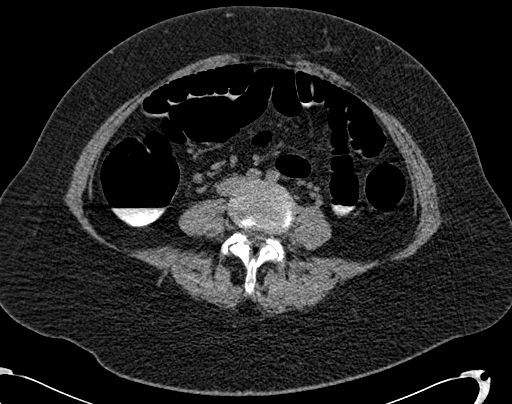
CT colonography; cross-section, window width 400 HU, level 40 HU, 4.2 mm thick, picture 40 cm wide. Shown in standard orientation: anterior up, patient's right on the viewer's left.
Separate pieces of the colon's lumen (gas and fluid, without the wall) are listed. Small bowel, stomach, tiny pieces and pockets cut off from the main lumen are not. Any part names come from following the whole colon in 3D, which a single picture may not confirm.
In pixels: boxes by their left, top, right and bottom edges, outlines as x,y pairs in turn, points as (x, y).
The fluid lies against the posterior wall of the bowel, so the patient is supine.
Level: about 1 cm above the top of the iliac crests. 6 separate pieces of colon lumen.
Ascending colon, on the patient's right, at (l=102, t=142, r=178, b=225): 4.8 cm wide, fluid fills about 20%, tagged bright, near 260 HU, up to 16 mm deep, fluid at (l=112, t=205, r=165, b=225). Cecum-ascending junction, on the patient's right, at (l=151, t=139, r=167, b=152): 0.6 cm wide, gas only. Cecum near the ascending colon, on the patient's right, at (l=165, t=121, r=182, b=139): 0.7 cm wide, filled with gas. Cecum, on the patient's right, at (l=170, t=107, r=179, b=128): 0.6 cm wide, no fluid. Cecum, on the patient's right, at (l=179, t=98, r=230, b=140): 3.2 cm wide, filled with gas. Descending colon, on the patient's left, at (l=367, t=165, r=403, b=208): 2.8 cm wide, no fluid.